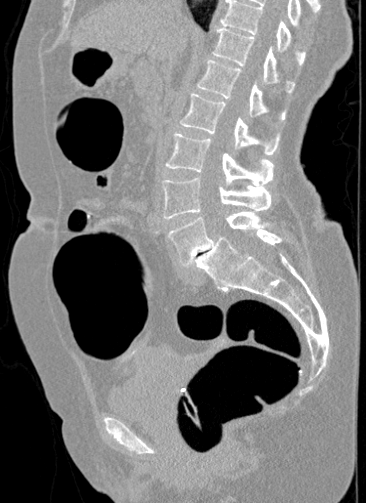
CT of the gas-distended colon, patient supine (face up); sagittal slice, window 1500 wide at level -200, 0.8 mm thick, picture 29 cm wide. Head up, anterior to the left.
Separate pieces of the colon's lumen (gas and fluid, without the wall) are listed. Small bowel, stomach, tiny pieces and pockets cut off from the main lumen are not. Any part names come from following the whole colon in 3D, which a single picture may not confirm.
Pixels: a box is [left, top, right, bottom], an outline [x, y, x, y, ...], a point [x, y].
The plane lies in the midline. The open lumen of the colon shows in 5 places.
Colon at [53, 233, 147, 359]: 6.7 cm wide, no fluid. Colon at [57, 98, 122, 170]: 4.7 cm wide, no fluid. Colon at [178, 305, 222, 339]: 2.6 cm wide, gas-filled, no fluid. Colon at outline [234, 346, 255, 347, 294, 363, 299, 368, 296, 384, 272, 403, 254, 394, 260, 411, 221, 422, 218, 442, 205, 451, 196, 450, 180, 429, 179, 402, 184, 396, 193, 413, 182, 399, 183, 414, 201, 431, 198, 407, 188, 385, 217, 353]: 4.7 cm wide, gas-filled; some tagged residue lies along the wall. Colon at outline [243, 300, 261, 302, 280, 313, 297, 338, 298, 356, 294, 357, 283, 350, 258, 342, 253, 328, 248, 330, 244, 339, 235, 340, 229, 336, 229, 308]: 2.6 cm wide, gas only.